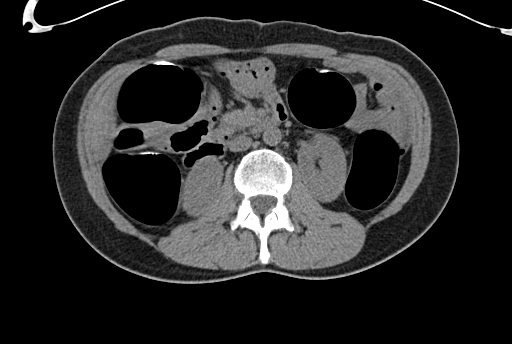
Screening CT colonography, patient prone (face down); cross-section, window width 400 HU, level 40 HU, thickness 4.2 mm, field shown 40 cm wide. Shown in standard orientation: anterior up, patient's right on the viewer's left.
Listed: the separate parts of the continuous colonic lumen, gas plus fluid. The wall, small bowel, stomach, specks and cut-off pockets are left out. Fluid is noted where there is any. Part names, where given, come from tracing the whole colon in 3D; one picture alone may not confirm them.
Pixels: a box is [left, top, right, bottom], an outline [x, y, x, y, ...], a point [x, y].
Level: about 7 cm above the top of the iliac crests. The open lumen of the colon shows in 4 places.
1. Ascending colon near the right colic (hepatic) flexure, on the patient's right: [104, 155, 179, 223]; 4.7 cm wide.
2. Transverse colon, on the patient's right: [118, 66, 200, 122]; 4.2 cm wide; gas-filled; some tagged residue lies along the wall.
3. Transverse colon, on the patient's left: [289, 71, 352, 126]; 3.9 cm wide.
4. Descending colon, on the patient's left: [346, 132, 396, 208]; 3.4 cm wide.